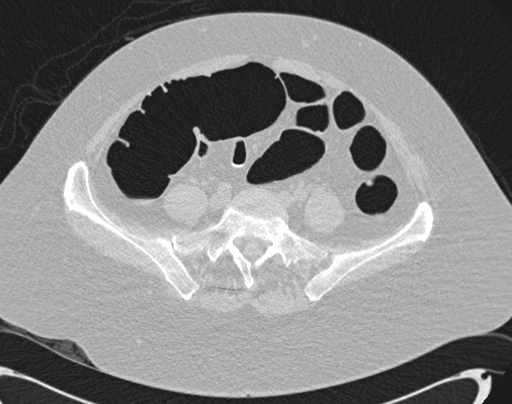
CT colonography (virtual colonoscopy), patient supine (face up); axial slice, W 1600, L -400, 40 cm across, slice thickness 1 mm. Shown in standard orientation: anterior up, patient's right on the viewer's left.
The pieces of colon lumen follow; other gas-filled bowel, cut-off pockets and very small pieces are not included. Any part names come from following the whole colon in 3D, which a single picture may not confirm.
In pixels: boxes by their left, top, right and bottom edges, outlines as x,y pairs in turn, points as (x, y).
Height: about 3 cm below the iliac crests. 5 separate pieces of colon lumen.
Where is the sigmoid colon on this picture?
Near the midline, outline (286,130,303,131,317,137,322,141,324,148,321,156,309,167,284,178,258,183,248,181,247,175,252,165,280,140), 3.1 cm wide, no fluid; on the patient's left, (l=333, t=92, r=363, b=128), 2.3 cm wide, gas-filled, no fluid; sigmoid colon near the descending colon, on the patient's left, (l=350, t=126, r=385, b=169), 2.6 cm wide, filled with gas.
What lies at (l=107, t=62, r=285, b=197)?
Cecum near the ascending colon, 5.3 cm wide, gas-filled, no fluid.
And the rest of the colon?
Sigmoid-descending junction, on the patient's left, (l=356, t=176, r=396, b=213), 2.2 cm wide, no fluid.
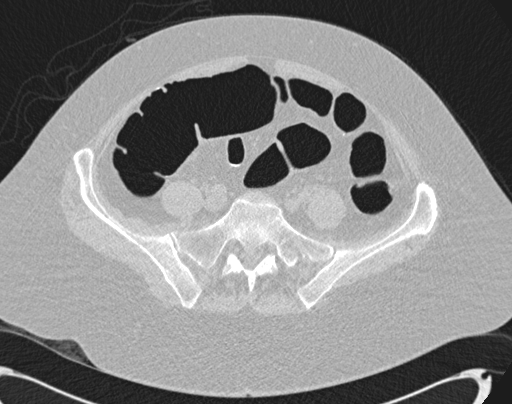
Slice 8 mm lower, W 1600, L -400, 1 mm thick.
Colon lumen: 6 pieces.
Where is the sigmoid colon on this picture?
Near the midline, outline (274,143,286,164,287,173,272,184,265,186,247,186,244,180,250,167,254,161), 2.4 cm wide, gas only; on the patient's left, (l=277, t=123, r=330, b=167), 3.0 cm wide, no fluid; on the patient's left, (l=334, t=93, r=364, b=131), 2.4 cm wide, gas only.
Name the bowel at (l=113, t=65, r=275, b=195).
Cecum near the ascending colon, 4.8 cm wide, gas-filled, no fluid.
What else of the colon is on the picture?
Sigmoid-descending junction, on the patient's left, (l=350, t=132, r=385, b=176), 2.6 cm wide, gas only.
Sigmoid-descending junction, on the patient's left, (l=351, t=182, r=391, b=213), 2.2 cm wide, gas only.
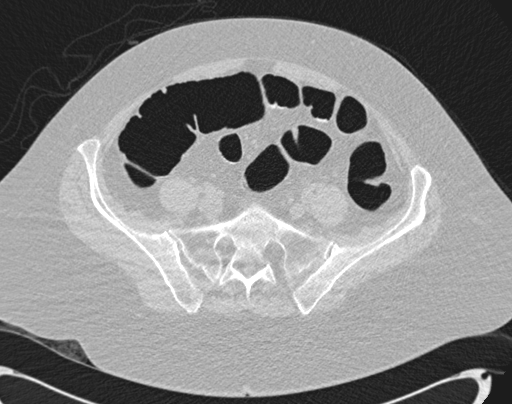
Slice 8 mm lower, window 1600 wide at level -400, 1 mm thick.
Colon lumen: 6 pieces.
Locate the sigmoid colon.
Near the midline, (l=245, t=145, r=287, b=190), 2.6 cm wide, filled with gas; on the patient's left, (l=282, t=126, r=330, b=163), 2.3 cm wide, no fluid; on the patient's left, (l=337, t=97, r=365, b=132), 2.2 cm wide, filled with gas.
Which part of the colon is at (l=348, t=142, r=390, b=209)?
Sigmoid-descending junction, 2.6 cm wide, no fluid.
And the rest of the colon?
Cecum near the ascending colon, on the patient's right, outline (241,72,253,75,258,83,263,106,258,119,203,132,193,113,195,128,187,122,185,126,195,138,166,174,153,174,120,149,119,136,132,117,142,117,140,107,153,94,160,90,165,94,167,87,175,84), 4.4 cm wide, filled with gas.
Ascending colon near the cecum, on the patient's right, outline (126,164,153,179,153,182,146,186,141,186,135,183,125,166), 1.0 cm wide, gas only.